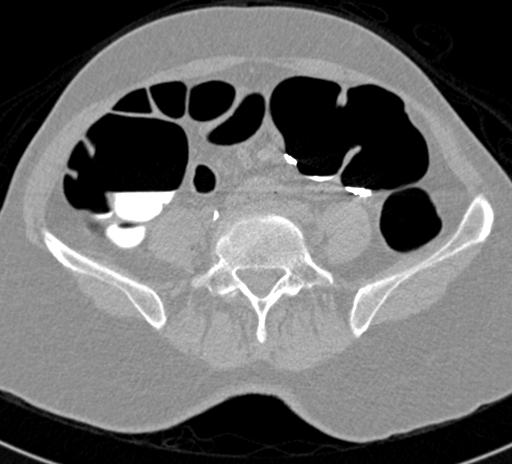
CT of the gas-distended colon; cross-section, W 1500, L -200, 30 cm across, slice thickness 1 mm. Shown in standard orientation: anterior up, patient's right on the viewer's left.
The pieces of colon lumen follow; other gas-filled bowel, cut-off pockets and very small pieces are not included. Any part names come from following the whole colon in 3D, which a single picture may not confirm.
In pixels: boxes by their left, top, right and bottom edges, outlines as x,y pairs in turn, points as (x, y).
The fluid lies against the back wall of the bowel, so the patient is supine (face up).
Level: about 2 cm below the iliac crests. 4 separate pieces of colon lumen.
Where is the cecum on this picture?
On the patient's right, (l=64, t=114, r=187, b=221), 5.0 cm wide, 15% of it is fluid, contrast-tagged, about 880 HU, up to 19 mm deep, fluid at (l=114, t=189, r=174, b=221) and (l=95, t=211, r=112, b=218).
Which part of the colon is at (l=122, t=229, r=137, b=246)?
Cecum-ascending junction, 0.6 cm wide, 85% of it is fluid, contrast-tagged, about 850 HU, up to 11 mm deep, fluid at (l=122, t=229, r=137, b=246).
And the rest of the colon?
Transverse colon, on the patient's left, (l=270, t=77, r=427, b=196), 3.9 cm wide, a little fluid, contrast-tagged, about 2270 HU, up to 7 mm deep, fluid at (l=284, t=153, r=296, b=163), (l=306, t=174, r=334, b=180) and (l=345, t=185, r=371, b=196).
Sigmoid-descending junction, on the patient's left, (l=380, t=188, r=440, b=250), 3.2 cm wide, filled with gas.